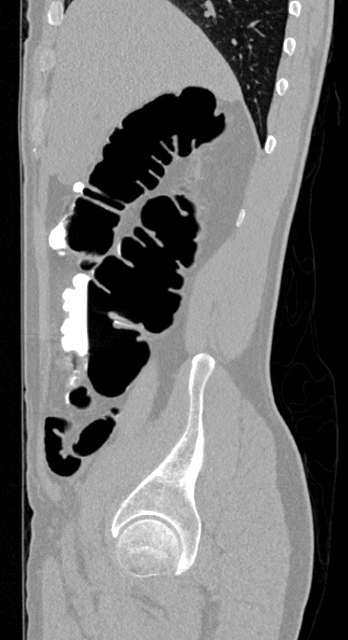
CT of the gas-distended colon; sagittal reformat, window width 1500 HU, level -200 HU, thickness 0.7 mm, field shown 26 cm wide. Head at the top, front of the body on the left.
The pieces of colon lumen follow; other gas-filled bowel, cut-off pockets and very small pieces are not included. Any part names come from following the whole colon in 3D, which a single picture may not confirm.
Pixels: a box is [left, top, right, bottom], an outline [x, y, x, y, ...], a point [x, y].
Position: prone, as the fluid layers on the front side.
The plane lies 8 cm right of the midline. The open lumen of the colon shows in 3 places.
Transverse colon at [49, 198, 118, 253]: 3.5 cm wide, 20% of it is fluid, contrast-tagged, about 980 HU, fluid at [49, 206, 75, 247]. Stretch from the ascending colon to the cecum at outline [159, 196, 168, 197, 182, 217, 189, 212, 176, 196, 191, 204, 195, 249, 189, 265, 174, 261, 182, 282, 167, 290, 180, 299, 166, 328, 153, 332, 116, 310, 103, 312, 114, 329, 137, 332, 135, 341, 149, 351, 123, 391, 110, 397, 86, 374, 91, 354, 62, 346, 68, 317, 63, 292, 74, 288, 73, 279, 88, 279, 110, 294, 91, 273, 107, 256, 135, 266, 117, 247, 125, 237, 147, 246, 135, 235, 136, 227, 163, 248, 141, 218, 147, 201]: 4.0 cm wide, about 15% fluid, contrast-tagged, about 940 HU, up to 22 mm deep, fluid at [117, 244, 121, 254], [61, 279, 90, 353] and [84, 360, 88, 371]. Transverse colon running into the right colic (hepatic) flexure at outline [187, 87, 207, 89, 213, 95, 212, 114, 223, 115, 221, 132, 197, 147, 196, 139, 192, 138, 186, 155, 179, 154, 177, 134, 170, 137, 173, 150, 160, 140, 171, 156, 169, 163, 153, 154, 150, 157, 162, 167, 163, 174, 160, 176, 149, 168, 156, 185, 148, 189, 136, 179, 143, 190, 139, 195, 130, 202, 112, 199, 123, 206, 121, 209, 85, 194, 87, 189, 109, 196, 89, 181, 90, 176, 104, 160, 106, 144, 111, 142, 116, 128, 124, 127, 126, 117, 165, 94, 178, 97]: 3.4 cm wide, gas-filled; some tagged residue lies along the wall.